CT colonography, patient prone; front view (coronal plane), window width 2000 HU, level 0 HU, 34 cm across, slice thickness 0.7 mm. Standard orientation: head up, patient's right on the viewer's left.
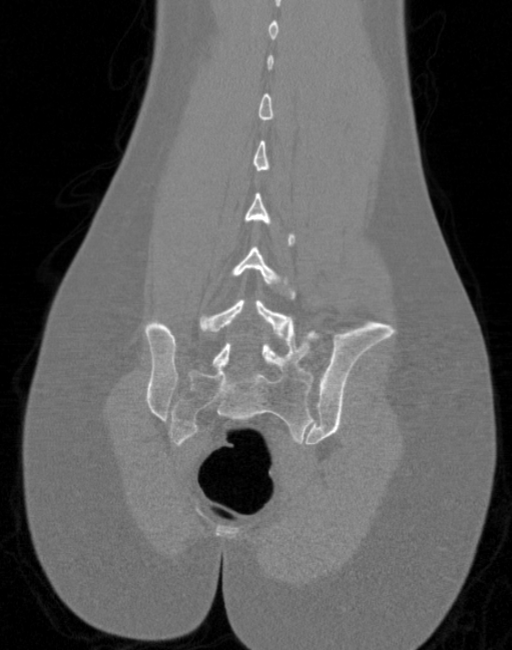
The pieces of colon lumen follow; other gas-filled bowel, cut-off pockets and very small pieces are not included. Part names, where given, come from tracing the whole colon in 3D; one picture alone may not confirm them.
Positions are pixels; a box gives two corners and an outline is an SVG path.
The open lumen of the colon shows in one place.
1. Colon, near the midline: x1=199 y1=430 x2=271 y2=514; 4.0 cm wide; gas only.